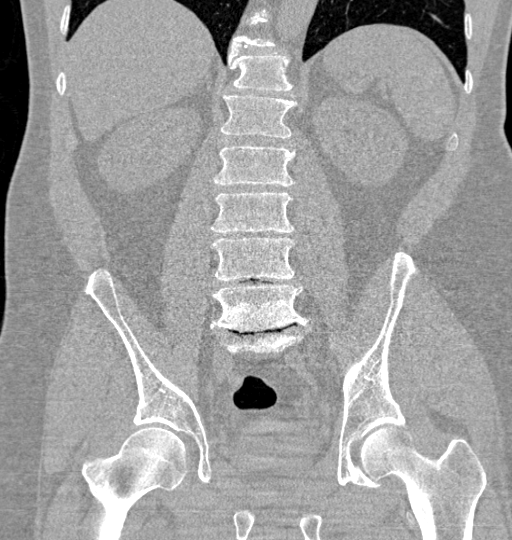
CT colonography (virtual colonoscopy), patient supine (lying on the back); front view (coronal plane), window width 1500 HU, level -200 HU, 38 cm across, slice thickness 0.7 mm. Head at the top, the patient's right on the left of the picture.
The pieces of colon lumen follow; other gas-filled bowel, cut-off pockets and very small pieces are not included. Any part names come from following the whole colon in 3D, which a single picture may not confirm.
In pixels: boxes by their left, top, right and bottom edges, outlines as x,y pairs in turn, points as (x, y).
The open lumen of the colon shows in one place.
1. Colonic loop, near the midline: (l=234, t=376, r=275, b=408); 2.2 cm wide; gas only.